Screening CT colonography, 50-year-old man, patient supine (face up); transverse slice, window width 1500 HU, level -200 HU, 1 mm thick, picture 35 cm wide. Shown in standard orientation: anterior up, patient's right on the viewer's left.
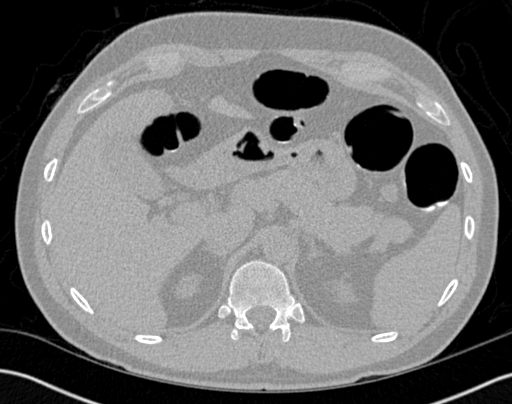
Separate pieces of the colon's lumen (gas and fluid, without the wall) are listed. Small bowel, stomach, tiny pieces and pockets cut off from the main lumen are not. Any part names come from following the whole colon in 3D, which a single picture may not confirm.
Positions are pixels; a box gives two corners and an outline is an SVG path.
Level: about 16 cm above the top of the iliac crests. The open lumen of the colon shows in 5 places.
| Part | Side | Place | Width | Content |
| --- | --- | --- | --- | --- |
| hepatic flexure | on the patient's right | outline M182 112L188 113L196 119L199 124L197 134L185 140L177 125L174 130L177 146L174 148L163 146L160 154L151 153L142 143V135L145 130L159 117H168L170 115L175 117Z | 1.8 cm | filled with gas |
| transverse colon | near the midline | x1=253 y1=70 x2=327 y2=109 | 2.6 cm | gas-filled, no fluid |
| transverse colon | near the midline | x1=270 y1=117 x2=296 y2=142 | 1.5 cm | gas-filled, no fluid |
| transverse colon | on the patient's left | x1=345 y1=105 x2=412 y2=170 | 3.9 cm | gas-filled, no fluid |
| descending colon near the splenic flexure | on the patient's left | x1=405 y1=144 x2=457 y2=210 | 3.6 cm | 5% of it is fluid, tagged (420 HU), fluid at x1=422 y1=199 x2=447 y2=210 |